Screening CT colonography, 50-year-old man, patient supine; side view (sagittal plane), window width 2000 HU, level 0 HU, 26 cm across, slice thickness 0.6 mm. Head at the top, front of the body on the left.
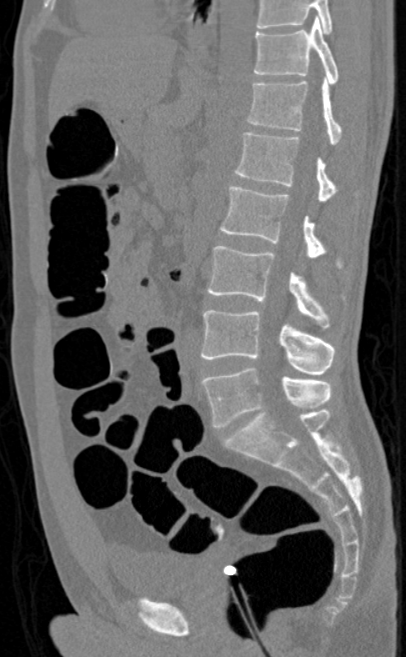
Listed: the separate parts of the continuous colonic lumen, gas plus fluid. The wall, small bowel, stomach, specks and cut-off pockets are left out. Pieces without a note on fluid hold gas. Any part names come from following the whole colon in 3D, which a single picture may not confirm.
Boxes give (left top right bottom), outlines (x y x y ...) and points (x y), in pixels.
The plane lies in the midline. 11 separate pieces of colon lumen.
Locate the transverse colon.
(48 186 108 316), 3.6 cm wide; (54 329 109 389), 3.3 cm wide.
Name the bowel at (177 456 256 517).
Sigmoid colon near the rectum, 2.8 cm wide.
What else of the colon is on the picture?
Right colic (hepatic) flexure, (47 109 114 178), 3.7 cm wide.
Cecum, (74 445 126 507), 3.2 cm wide.
Sigmoid colon, outline (134 472 159 477 184 508 166 534 157 530 152 524 148 524 134 506 132 502 134 495 131 491), 2.4 cm wide.
Sigmoid colon, outline (181 405 190 406 199 417 202 426 200 440 192 449 184 450 180 438 173 437 171 445 177 456 166 471 154 471 138 465 135 457 152 412 157 407 172 410), 2.2 cm wide.
Sigmoid colon, outline (191 515 196 515 201 520 206 517 208 518 208 527 214 536 217 535 215 528 222 527 224 530 223 536 221 539 215 539 209 542 203 550 198 552 184 552 172 549 170 541 178 534), 2.0 cm wide, about 10% fluid, tagged (480 HU), up to 6 mm deep, fluid at (215 527 224 539).
Rectum, outline (231 603 234 603 238 614 248 632 248 636 242 636 238 634 230 624 228 610), 0.8 cm wide.
Rectum, outline (311 531 323 531 332 549 338 548 338 565 331 570 324 592 311 604 275 607 266 613 259 627 249 602 251 595 239 581 245 612 232 585 230 576 239 575 235 563 272 550 281 537), 4.2 cm wide, a little fluid, up to 4 mm deep, fluid at (332 548 338 569).
Upper rectum or lowest sigmoid colon, outline (267 487 280 487 295 493 316 513 318 519 286 527 271 534 257 534 244 529 241 525 242 518), 2.7 cm wide.